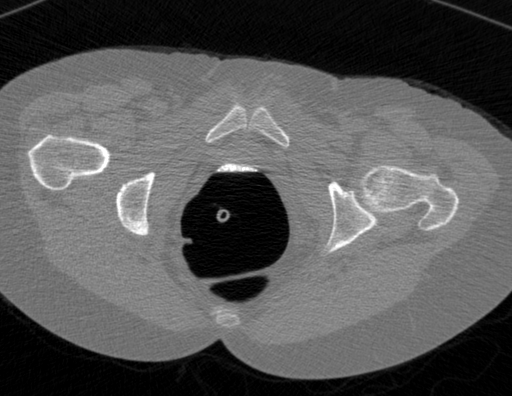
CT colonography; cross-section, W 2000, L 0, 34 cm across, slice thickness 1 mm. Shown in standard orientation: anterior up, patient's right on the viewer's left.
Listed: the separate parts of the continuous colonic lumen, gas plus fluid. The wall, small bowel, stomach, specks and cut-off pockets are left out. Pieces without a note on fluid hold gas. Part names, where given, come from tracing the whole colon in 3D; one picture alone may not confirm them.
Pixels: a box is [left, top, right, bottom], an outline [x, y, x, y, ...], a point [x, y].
Patient prone: fluid settles along the front wall.
Height: about 15 cm below the iliac crests. Colon lumen: 2 pieces.
| Part | Side | Place | Width | Content |
| --- | --- | --- | --- | --- |
| rectum | near the midline | [181, 163, 288, 276] | 6.4 cm | fluid fills about 5%, contrast-tagged, about 740 HU, up to 8 mm deep, fluid at [216, 163, 262, 174] |
| loop of colon | near the midline | outline [256, 277, 262, 277, 266, 281, 264, 282, 261, 289, 254, 293, 252, 295, 253, 296, 252, 295, 244, 299, 228, 299, 222, 296, 220, 292, 217, 293, 211, 289, 215, 285, 221, 283] | 1.3 cm | gas |